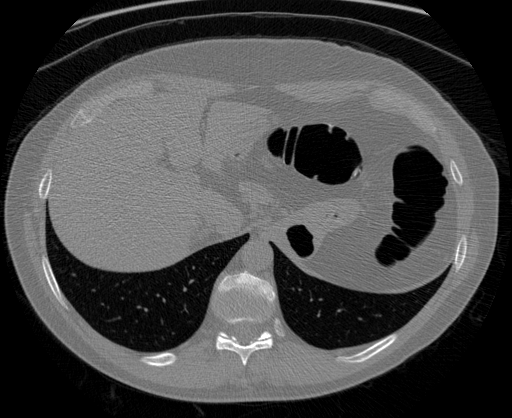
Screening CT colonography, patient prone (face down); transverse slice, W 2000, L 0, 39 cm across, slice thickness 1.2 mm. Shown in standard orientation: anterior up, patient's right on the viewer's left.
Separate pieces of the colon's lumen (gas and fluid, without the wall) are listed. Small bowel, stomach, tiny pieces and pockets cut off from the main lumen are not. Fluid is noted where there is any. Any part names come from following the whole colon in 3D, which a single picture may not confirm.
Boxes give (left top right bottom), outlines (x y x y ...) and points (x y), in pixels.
The slice lies about 19 cm above the top of the iliac crests. 4 separate pieces of colon lumen.
1. Colonic loop, near the midline: (268 129 285 156); 1.2 cm wide.
2. Colonic loop, on the patient's left: (285 127 296 163); 0.6 cm wide.
3. Colonic loop, on the patient's left: (295 124 360 183); 3.4 cm wide.
4. Colonic loop, on the patient's left: outline (414 146 426 150 441 165 440 174 447 182 441 196 443 203 434 211 434 221 427 233 414 246 405 244 408 254 385 264 376 256 383 238 391 235 404 241 392 229 402 228 392 218 393 205 405 203 394 192 394 162 399 154 415 151 411 147); 3.6 cm wide.